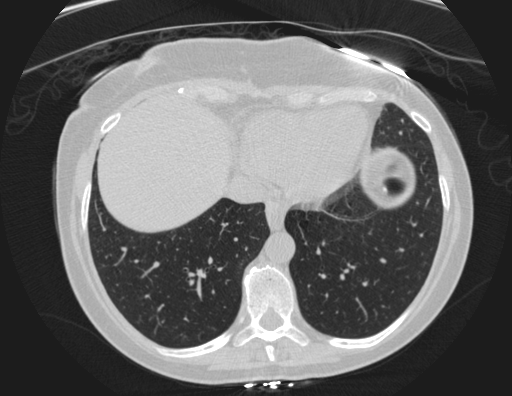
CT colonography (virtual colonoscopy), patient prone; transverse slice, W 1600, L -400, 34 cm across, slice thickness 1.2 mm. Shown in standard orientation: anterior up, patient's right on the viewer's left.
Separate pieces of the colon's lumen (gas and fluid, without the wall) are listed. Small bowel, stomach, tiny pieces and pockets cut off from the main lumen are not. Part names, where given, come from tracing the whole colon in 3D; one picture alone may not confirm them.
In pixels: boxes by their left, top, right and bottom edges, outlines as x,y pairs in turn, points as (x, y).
The slice lies about 20 cm above the iliac crests. The open lumen of the colon shows in one place.
1. Left colic (splenic) flexure, on the patient's left: (l=388, t=180, r=400, b=191); 0.6 cm wide; gas only.